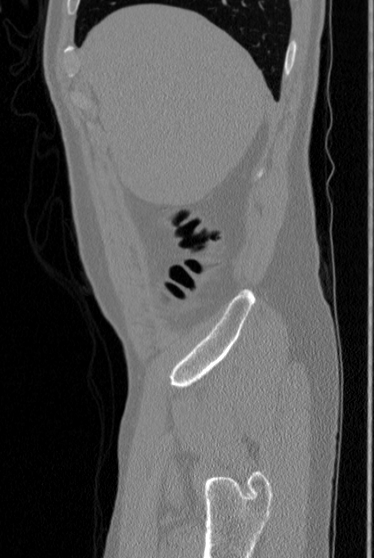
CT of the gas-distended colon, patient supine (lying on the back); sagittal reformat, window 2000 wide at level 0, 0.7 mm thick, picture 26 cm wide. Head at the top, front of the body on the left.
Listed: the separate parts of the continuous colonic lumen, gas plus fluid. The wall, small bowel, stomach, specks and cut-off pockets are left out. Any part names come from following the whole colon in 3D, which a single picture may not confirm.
Pixels: a box is [left, top, right, bottom], an outline [x, y, x, y, ...], a point [x, y].
The plane lies 11 cm right of the midline. The open lumen of the colon shows in 4 places.
Cecum-ascending junction at [166, 284, 183, 297]: 0.5 cm wide, gas only. Ascending colon near the cecum at outline [175, 265, 180, 266, 188, 274, 188, 276, 193, 282, 193, 286, 185, 286, 170, 276, 170, 270]: 1.0 cm wide, gas only. Ascending colon at outline [195, 220, 197, 220, 198, 222, 192, 229, 191, 235, 207, 237, 204, 242, 199, 244, 194, 244, 193, 246, 182, 246, 180, 244, 184, 237, 180, 235, 177, 232, 177, 230, 189, 222]: 0.8 cm wide, no fluid. Ascending colon at [185, 260, 200, 272]: 0.7 cm wide, filled with gas.